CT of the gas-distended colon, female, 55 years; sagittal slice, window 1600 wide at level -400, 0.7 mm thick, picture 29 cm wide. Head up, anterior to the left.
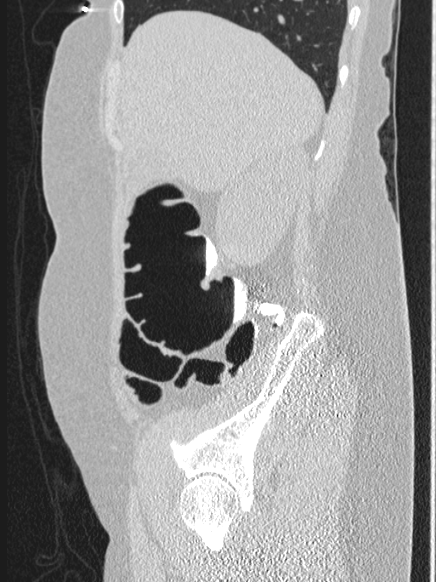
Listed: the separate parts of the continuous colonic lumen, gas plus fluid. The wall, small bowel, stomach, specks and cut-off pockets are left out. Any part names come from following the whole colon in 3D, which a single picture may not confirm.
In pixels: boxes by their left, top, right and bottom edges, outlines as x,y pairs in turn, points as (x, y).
Position: supine, as the fluid layers on the back side.
The plane lies 7 cm right of the midline. One piece of colon lumen.
Ascending colon near the cecum at outline (169,184,181,197,164,198,159,204,191,205,198,216,198,226,183,233,191,238,207,236,212,245,216,261,198,285,208,291,214,280,221,284,226,276,237,279,247,303,241,317,232,320,220,337,189,353,166,346,164,338,151,340,141,329,146,319,137,322,126,306,127,301,143,296,141,291,125,296,125,274,142,268,140,262,130,267,125,263,125,251,131,246,125,240,129,217,139,196): 4.2 cm wide, 5% of it is fluid, contrast-tagged, about 860 HU, up to 11 mm deep, fluid at (l=203, t=236, r=216, b=277) and (l=231, t=279, r=247, b=320).